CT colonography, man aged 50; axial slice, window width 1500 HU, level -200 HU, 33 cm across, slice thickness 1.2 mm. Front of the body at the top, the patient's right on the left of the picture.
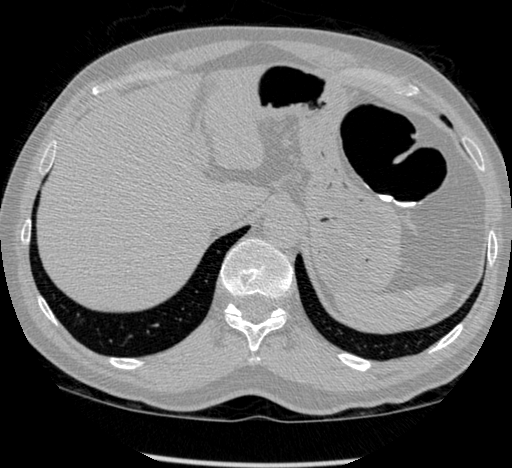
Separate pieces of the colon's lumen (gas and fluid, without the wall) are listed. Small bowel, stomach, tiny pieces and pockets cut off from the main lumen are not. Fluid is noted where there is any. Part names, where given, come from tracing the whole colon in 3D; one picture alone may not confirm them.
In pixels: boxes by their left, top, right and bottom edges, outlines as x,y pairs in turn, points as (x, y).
Position: supine, as the fluid layers on the back side.
Height: about 16 cm above the iliac crests. Colon lumen: one piece.
| Part | Side | Place | Width | Content |
| --- | --- | --- | --- | --- |
| splenic flexure running into the transverse colon | on the patient's left | outline (362,105,401,115,412,125,414,132,409,136,413,143,392,159,393,165,421,148,434,149,443,158,445,174,440,184,416,204,405,206,380,198,349,161,341,124,349,112) | 3.8 cm | a little fluid, tagged (890 HU), fluid at (l=378, t=193, r=417, b=206) |